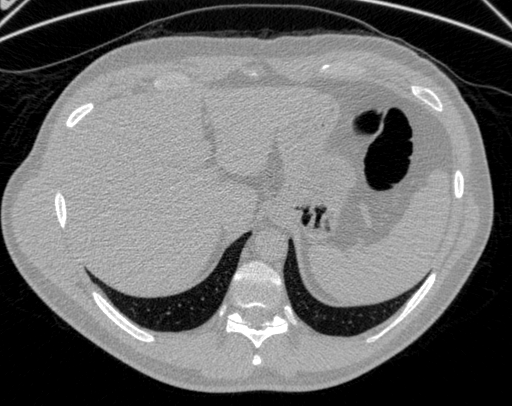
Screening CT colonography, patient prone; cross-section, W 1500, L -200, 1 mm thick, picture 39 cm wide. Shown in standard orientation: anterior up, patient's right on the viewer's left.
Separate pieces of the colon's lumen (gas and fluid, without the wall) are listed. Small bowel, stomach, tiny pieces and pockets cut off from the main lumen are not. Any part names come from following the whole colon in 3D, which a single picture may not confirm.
In pixels: boxes by their left, top, right and bottom edges, outlines as x,y pairs in turn, points as (x, y).
Height: about 23 cm above the iliac crests. 2 separate pieces of colon lumen.
| Part | Side | Place | Width | Content |
| --- | --- | --- | --- | --- |
| left colic (splenic) flexure | on the patient's left | (l=356, t=111, r=380, b=132) | 1.4 cm | gas-filled, no fluid |
| left colic (splenic) flexure | on the patient's left | (l=365, t=108, r=411, b=189) | 3.2 cm | filled with gas |